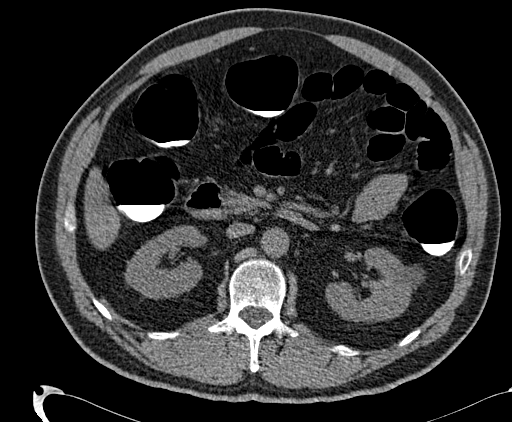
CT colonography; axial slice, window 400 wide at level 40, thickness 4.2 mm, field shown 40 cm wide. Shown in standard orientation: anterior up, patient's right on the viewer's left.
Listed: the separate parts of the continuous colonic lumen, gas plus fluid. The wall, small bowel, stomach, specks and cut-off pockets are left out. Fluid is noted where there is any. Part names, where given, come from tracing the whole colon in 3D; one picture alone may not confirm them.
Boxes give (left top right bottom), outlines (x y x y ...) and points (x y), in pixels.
The fluid lies against the posterior wall of the bowel, so the patient is supine.
Level: about 12 cm above the iliac crests. 4 separate pieces of colon lumen.
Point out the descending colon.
On the patient's left, (410 191 456 255), 3.5 cm wide, fluid fills about 15%, tagged bright, near 960 HU, up to 12 mm deep, fluid at (422 240 452 255).
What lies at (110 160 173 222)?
Ascending colon near the right colic (hepatic) flexure, 3.9 cm wide, about 20% fluid, tagged (890 HU), up to 16 mm deep, fluid at (120 203 162 222).
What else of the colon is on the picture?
Transverse colon, on the patient's right, (134 76 196 140), 3.7 cm wide, gas, with bright residue at its wall.
Transverse colon, near the midline, (227 57 296 116), 4.0 cm wide, 5% of it is fluid, contrast-tagged, about 1060 HU, up to 5 mm deep, fluid at (253 110 279 116).
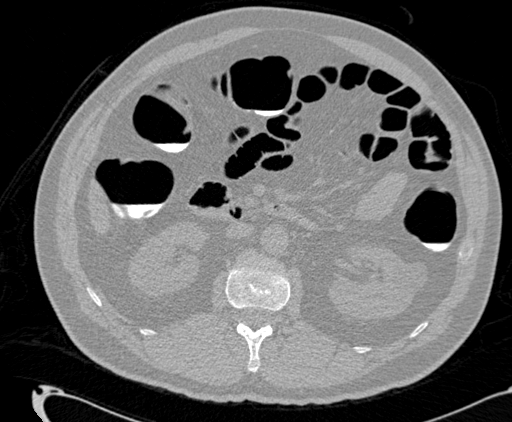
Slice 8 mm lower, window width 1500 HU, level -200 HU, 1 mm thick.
The open lumen of the colon shows in 4 places.
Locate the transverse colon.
On the patient's right, (133 96 190 142), 3.1 cm wide, gas, with bright residue at its wall; near the midline, (230 57 291 115), 4.1 cm wide, 5% of it is fluid, contrast-tagged, about 970 HU, up to 5 mm deep, fluid at (251 109 279 115).
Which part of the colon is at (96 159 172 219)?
Ascending colon near the right colic (hepatic) flexure, 4.3 cm wide, 20% of it is fluid, tagged bright, near 700 HU, up to 14 mm deep, fluid at (111 202 162 219).
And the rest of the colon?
Descending colon, on the patient's left, (405 190 455 249), 3.6 cm wide, about 10% fluid, tagged bright, near 700 HU, up to 6 mm deep, fluid at (423 242 448 249).
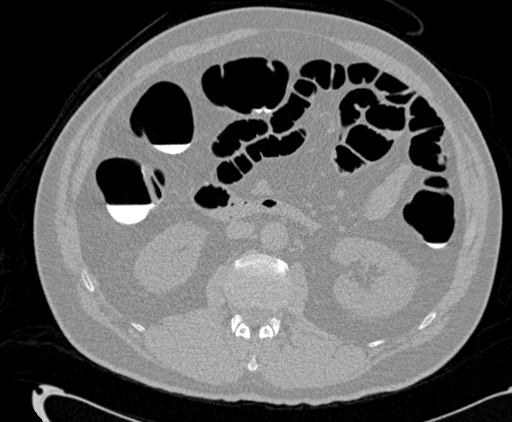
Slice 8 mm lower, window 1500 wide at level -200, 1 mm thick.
Colon lumen: 5 pieces.
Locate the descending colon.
On the patient's left, (403 191 453 248), 3.3 cm wide, about 5% fluid, contrast-tagged, about 600 HU, up to 5 mm deep, fluid at (428 242 444 248); on the patient's left, (425 177 447 186), 0.7 cm wide.
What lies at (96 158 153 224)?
Ascending colon, 3.3 cm wide, fluid fills about 25%, tagged (830 HU), up to 19 mm deep, fluid at (107 201 153 224).
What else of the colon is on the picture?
Transverse colon, on the patient's right, (130 82 192 143), 4.1 cm wide, gas-filled; some tagged residue lies along the wall.
Transverse colon, near the midline, (202 58 287 113), 3.9 cm wide, a little fluid, tagged bright, near 420 HU, up to 6 mm deep, fluid at (254 105 271 112).